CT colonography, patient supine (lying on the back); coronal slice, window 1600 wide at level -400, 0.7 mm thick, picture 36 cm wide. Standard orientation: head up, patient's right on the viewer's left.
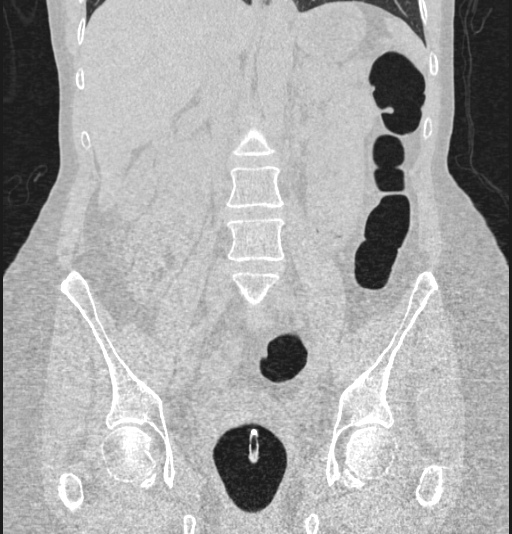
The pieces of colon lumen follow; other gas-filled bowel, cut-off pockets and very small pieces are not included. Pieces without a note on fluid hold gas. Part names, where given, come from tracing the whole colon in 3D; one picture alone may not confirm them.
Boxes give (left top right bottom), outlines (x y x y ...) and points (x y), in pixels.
5 separate pieces of colon lumen.
1. Rectum, near the midline: (214 425 285 510) (less an island that is not lumen, at outline (249 427 255 427 259 430 258 440 260 445 260 458 254 465 247 458 249 433 247 429)); 3.1 cm wide; gas, with bright residue at its wall.
2. Upper rectum or lowest sigmoid colon, near the midline: (261 335 306 380); 2.6 cm wide.
3. Descending colon near the sigmoid colon, on the patient's left: (355 195 408 288); 2.9 cm wide.
4. Descending colon near the left colic (splenic) flexure, on the patient's left: (370 52 424 133); 3.2 cm wide.
5. Descending colon, on the patient's left: (374 135 403 190); 2.0 cm wide.